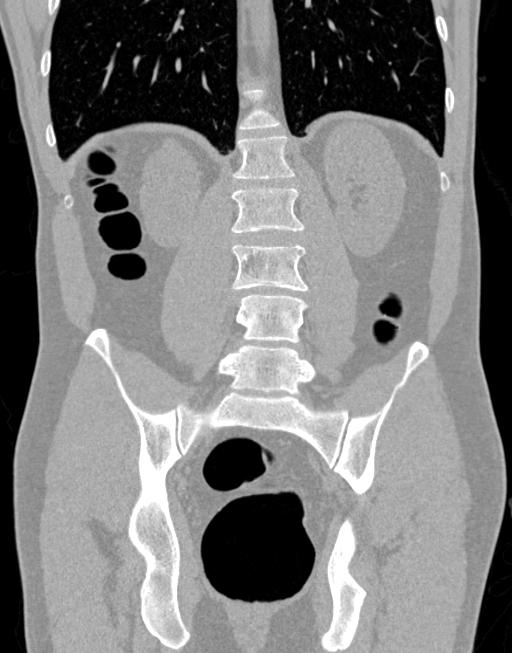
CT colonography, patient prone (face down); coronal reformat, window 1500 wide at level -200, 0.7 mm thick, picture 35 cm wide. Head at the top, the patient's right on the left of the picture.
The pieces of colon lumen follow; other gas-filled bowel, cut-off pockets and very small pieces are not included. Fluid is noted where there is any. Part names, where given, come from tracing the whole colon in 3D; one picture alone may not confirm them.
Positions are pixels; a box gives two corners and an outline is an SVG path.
The open lumen of the colon shows in 8 places.
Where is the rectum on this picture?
Across the midline, x1=201 y1=493 x2=314 y2=602, 7.0 cm wide.
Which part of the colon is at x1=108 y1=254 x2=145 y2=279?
Cecum-ascending junction, 1.7 cm wide.
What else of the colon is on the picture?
Right colic (hepatic) flexure running into the ascending colon, on the patient's right, x1=89 y1=152 x2=114 y2=173, 1.3 cm wide.
Ascending colon, on the patient's right, x1=94 y1=184 x2=127 y2=211, 1.5 cm wide.
Ascending colon, on the patient's right, x1=99 y1=212 x2=140 y2=248, 2.4 cm wide.
Sigmoid colon near the rectum, near the midline, x1=203 y1=439 x2=264 y2=489, 3.0 cm wide.
Descending colon near the sigmoid colon, on the patient's left, x1=374 y1=321 x2=394 y2=342, 1.3 cm wide.
Descending colon, on the patient's left, x1=380 y1=298 x2=400 y2=316, 1.1 cm wide.